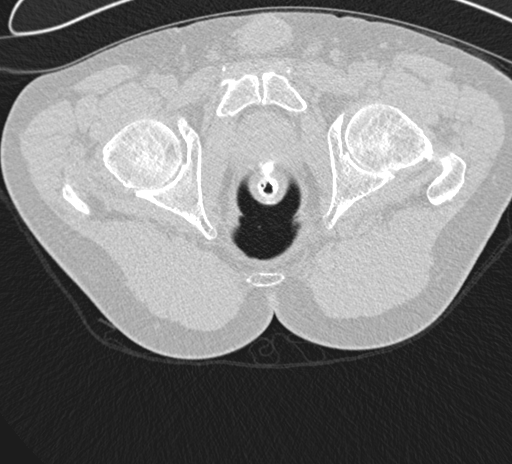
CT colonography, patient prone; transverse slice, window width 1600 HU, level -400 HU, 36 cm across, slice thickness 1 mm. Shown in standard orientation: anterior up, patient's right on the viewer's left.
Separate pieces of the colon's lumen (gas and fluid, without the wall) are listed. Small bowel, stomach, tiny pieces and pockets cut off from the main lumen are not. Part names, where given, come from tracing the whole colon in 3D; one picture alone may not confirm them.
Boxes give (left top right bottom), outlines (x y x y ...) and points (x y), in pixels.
The slice lies about 14 cm below the iliac crests. One piece of colon lumen.
1. Rectum, near the midline: (235 184 298 258); 3.5 cm wide; no fluid.